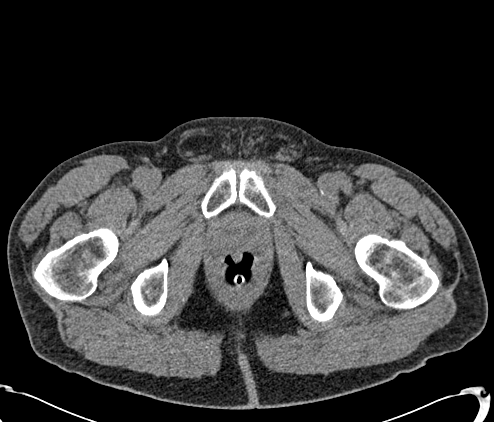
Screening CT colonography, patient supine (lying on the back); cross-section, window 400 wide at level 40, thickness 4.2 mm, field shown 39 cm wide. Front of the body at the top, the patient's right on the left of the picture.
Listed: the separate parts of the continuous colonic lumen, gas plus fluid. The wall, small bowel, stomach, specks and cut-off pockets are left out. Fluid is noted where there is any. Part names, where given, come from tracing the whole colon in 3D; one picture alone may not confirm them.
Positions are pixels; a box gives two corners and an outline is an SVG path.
The slice lies about 19 cm below the top of the iliac crests. One piece of colon lumen.
1. Rectum, near the midline: x1=226 y1=255 x2=251 y2=275; 0.6 cm wide.